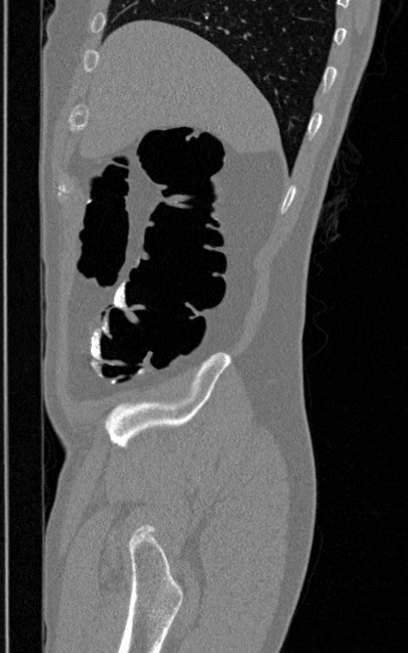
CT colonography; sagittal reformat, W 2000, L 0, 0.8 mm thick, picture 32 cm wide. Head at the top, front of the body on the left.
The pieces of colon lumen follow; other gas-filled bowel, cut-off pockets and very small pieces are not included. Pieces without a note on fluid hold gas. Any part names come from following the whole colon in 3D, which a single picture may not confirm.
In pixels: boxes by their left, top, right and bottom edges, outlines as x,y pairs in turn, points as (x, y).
The fluid lies against the front wall of the bowel, so the patient is prone (face down).
The plane lies 11 cm right of the midline. The open lumen of the colon shows in 2 places.
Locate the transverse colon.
(l=78, t=165, r=128, b=286), 3.5 cm wide.
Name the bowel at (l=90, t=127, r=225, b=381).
Stretch from the hepatic flexure to the cecum, 5.0 cm wide, about 5% fluid, tagged bright, near 670 HU, fluid at (l=113, t=282, r=127, b=307) and (l=90, t=317, r=109, b=375).